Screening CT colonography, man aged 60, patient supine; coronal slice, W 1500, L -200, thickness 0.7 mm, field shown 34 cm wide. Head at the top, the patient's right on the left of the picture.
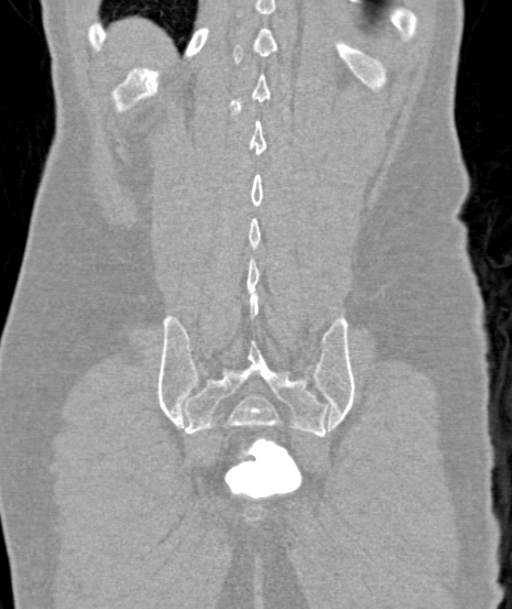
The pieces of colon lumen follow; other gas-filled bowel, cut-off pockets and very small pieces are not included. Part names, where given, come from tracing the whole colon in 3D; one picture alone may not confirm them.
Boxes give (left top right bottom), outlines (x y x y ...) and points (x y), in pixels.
Colon lumen: one piece.
Rectum, near the midline, at (226 439 300 497): 2.9 cm wide, filled with fluid, tagged (970 HU).